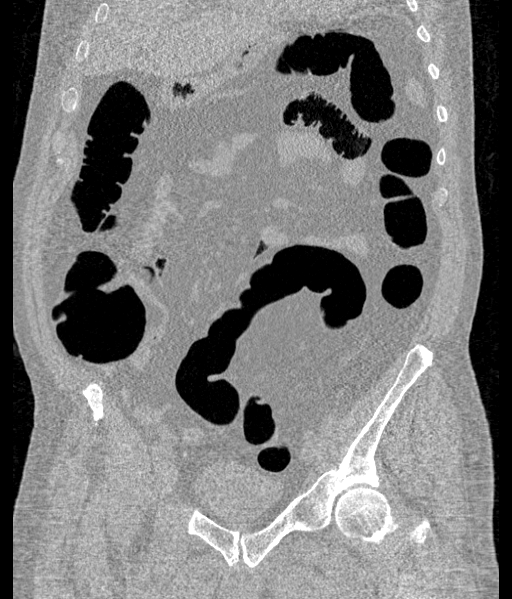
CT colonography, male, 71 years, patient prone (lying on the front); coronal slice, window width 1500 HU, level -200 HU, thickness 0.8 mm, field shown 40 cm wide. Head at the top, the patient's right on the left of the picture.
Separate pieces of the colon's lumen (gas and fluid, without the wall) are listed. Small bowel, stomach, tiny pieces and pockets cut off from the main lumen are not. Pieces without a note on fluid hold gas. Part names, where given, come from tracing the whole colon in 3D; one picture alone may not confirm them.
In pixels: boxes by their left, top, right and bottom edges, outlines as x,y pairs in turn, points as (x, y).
The open lumen of the colon shows in 11 places.
1. Cecum, on the patient's right: (l=53, t=251, r=145, b=362); 5.3 cm wide.
2. Transverse colon running into the right colic (hepatic) flexure, on the patient's right: outline (118,82,132,86,142,95,149,116,143,119,141,132,129,133,137,139,132,152,121,155,130,158,131,164,124,182,114,182,120,187,120,196,107,205,108,210,100,211,104,216,93,230,84,230,71,198,76,183,84,180,80,177,82,166,89,165,83,160,88,157,84,153,89,146,86,142,93,140,88,133,91,118,106,92); 3.6 cm wide.
3. Transverse colon, on the patient's right: (l=101, t=216, r=114, b=229); 0.7 cm wide.
4. Sigmoid colon, across the midline: outline (294,246,334,251,353,264,365,289,361,310,343,325,331,326,325,321,321,301,332,289,319,292,306,285,256,309,235,339,226,368,206,376,211,383,228,383,236,391,238,401,236,413,228,423,212,422,179,393,176,375,181,363,191,346,209,335,217,319,244,306,240,297,251,288,253,274,270,265,278,252); 3.2 cm wide.
5. Sigmoid colon, near the midline: (l=244, t=397, r=274, b=443); 2.3 cm wide.
6. Sigmoid colon, near the midline: (l=258, t=447, r=289, b=471); 1.7 cm wide.
7. Stretch from the descending colon to the transverse colon, on the patient's left: outline (333,32,372,43,392,88,388,96,394,105,389,117,370,121,353,107,350,89,353,52,344,67,340,64,329,74,314,74,309,67,303,71,290,66,289,72,278,70,285,48,298,38,313,39,317,34,324,37); 3.1 cm wide.
8. Descending colon, on the patient's left: (l=380, t=175, r=410, b=197); 1.6 cm wide.
9. Descending colon, on the patient's left: (l=382, t=138, r=431, b=176); 2.8 cm wide.
10. Descending colon, on the patient's left: (l=382, t=265, r=422, b=307); 3.0 cm wide.
11. Descending colon, on the patient's left: (l=384, t=198, r=426, b=247); 3.1 cm wide.